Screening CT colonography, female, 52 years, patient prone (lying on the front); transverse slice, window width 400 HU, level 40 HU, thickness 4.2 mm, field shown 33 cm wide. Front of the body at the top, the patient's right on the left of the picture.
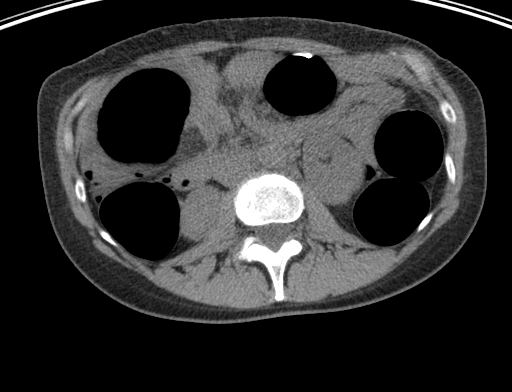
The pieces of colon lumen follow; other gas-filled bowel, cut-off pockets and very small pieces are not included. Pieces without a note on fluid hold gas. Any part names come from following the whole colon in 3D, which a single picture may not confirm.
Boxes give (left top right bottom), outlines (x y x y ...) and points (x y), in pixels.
The slice lies about 8 cm above the top of the iliac crests. Colon lumen: 5 pieces.
| Part | Side | Place | Width | Content |
| --- | --- | --- | --- | --- |
| cecum | on the patient's right | (100 71 187 158) | 4.9 cm | gas |
| ascending colon near the hepatic flexure | on the patient's right | (101 184 177 258) | 4.2 cm | gas |
| transverse colon | near the midline | (265 53 333 113) | 3.6 cm | a little fluid, tagged (300 HU), up to 4 mm deep, fluid at (294 53 313 58) |
| descending colon | on the patient's left | (355 180 427 243) | 3.8 cm | gas |
| transverse colon | on the patient's left | (376 113 440 178) | 4.0 cm | gas |